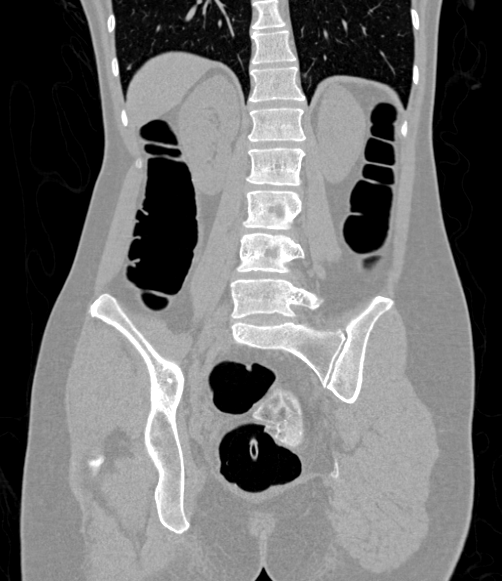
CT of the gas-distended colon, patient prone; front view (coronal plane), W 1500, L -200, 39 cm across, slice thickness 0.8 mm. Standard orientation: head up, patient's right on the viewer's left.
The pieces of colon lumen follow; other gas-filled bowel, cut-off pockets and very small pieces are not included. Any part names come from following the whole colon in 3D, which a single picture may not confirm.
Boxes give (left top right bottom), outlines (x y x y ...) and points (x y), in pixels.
10 separate pieces of colon lumen.
Ascending colon near the cecum, on the patient's right, at (127 158 196 293): 4.3 cm wide, gas-filled, no fluid. Right colic (hepatic) flexure, on the patient's right, at (141 120 176 143): 1.6 cm wide, gas-filled, no fluid. Cecum near the ascending colon, on the patient's right, at (142 293 167 308): 1.0 cm wide, gas-filled, no fluid. Right colic (hepatic) flexure running into the ascending colon, on the patient's right, at outline (146 144 152 144 153 146 166 149 178 150 180 153 177 156 172 156 165 153 153 154 146 151): 0.7 cm wide, filled with gas. Upper rectum or lowest sigmoid colon, near the midline, at (210 363 274 413): 3.4 cm wide, gas-filled, no fluid. Rectum, near the midline, at (219 424 300 491): 4.5 cm wide, no fluid. Rectum near the sigmoid colon, near the midline, at outline (278 391 285 393 292 399 296 409 300 413 302 419 300 426 301 434 300 441 297 443 289 444 281 441 280 438 286 436 286 431 280 429 283 428 282 426 275 425 255 416 258 411 269 413 272 410 270 407 264 406 276 406 278 404 278 401 272 398 274 393): 1.9 cm wide, filled with fluid, about 190 HU. Descending colon, on the patient's left, at (344 164 393 252): 2.9 cm wide, no fluid. Descending colon near the left colic (splenic) flexure, on the patient's left, at (365 138 393 164): 1.7 cm wide, gas only. Descending colon running into the left colic (splenic) flexure, on the patient's left, at (371 103 395 139): 1.7 cm wide, filled with gas.